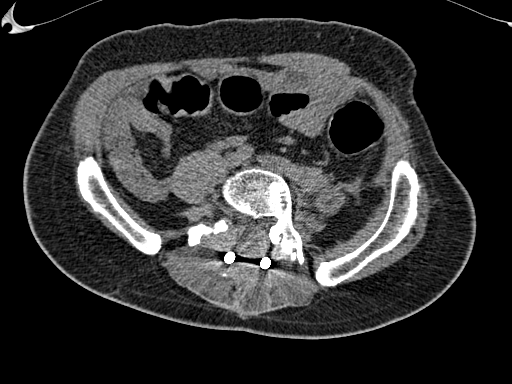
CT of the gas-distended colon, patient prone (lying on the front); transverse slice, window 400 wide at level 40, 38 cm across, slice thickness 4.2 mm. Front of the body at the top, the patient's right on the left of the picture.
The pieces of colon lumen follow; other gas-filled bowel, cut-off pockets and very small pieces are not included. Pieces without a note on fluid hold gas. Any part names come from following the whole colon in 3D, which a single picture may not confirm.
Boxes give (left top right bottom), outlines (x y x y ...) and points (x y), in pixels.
Height: about 2 cm below the top of the iliac crests. 4 separate pieces of colon lumen.
Sigmoid colon, on the patient's right, at (148 87 161 110): 0.4 cm wide. Sigmoid colon, on the patient's right, at outline (187 77 195 79 201 88 207 88 208 93 206 103 203 107 197 107 192 110 179 107 173 111 166 102 161 100 161 97 165 95 166 102 175 94 176 85): 2.0 cm wide. Sigmoid colon, near the midline, at (222 78 258 110): 2.3 cm wide. Sigmoid-descending junction, on the patient's left, at (331 103 376 152): 3.1 cm wide.